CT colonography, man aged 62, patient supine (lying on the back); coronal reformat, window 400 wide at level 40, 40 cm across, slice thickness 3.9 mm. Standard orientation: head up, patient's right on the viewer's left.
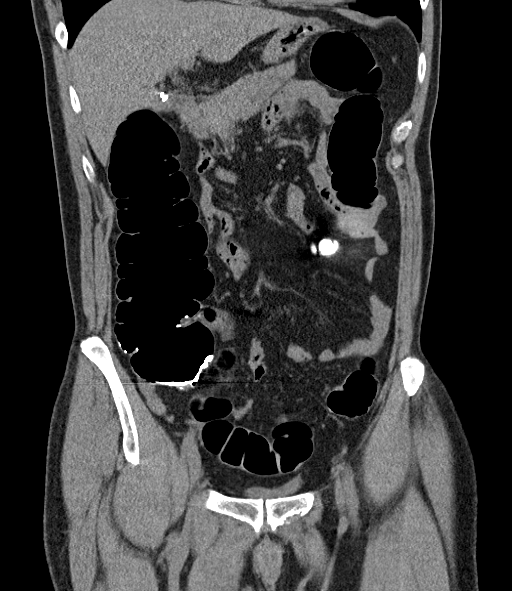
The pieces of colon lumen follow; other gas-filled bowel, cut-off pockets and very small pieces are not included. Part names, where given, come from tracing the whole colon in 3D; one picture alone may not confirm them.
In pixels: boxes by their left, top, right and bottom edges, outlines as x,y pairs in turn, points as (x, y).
The open lumen of the colon shows in 10 places.
1. Stretch from the ascending colon to the cecum, on the patient's right: (l=109, t=112, r=212, b=380); 5.0 cm wide; under 5% fluid, tagged bright, near 1800 HU, fluid at (l=199, t=356, r=212, b=369).
2. Sigmoid colon, near the midline: (l=203, t=422, r=230, b=451); 1.7 cm wide; filled with gas.
3. Sigmoid colon, near the midline: outline (238,429,242,429,245,431,245,439,240,454,239,463,235,464,228,462,222,457); 1.2 cm wide; gas-filled, no fluid.
4. Sigmoid colon, near the midline: (l=245, t=433, r=275, b=472); 1.7 cm wide; filled with gas.
5. Sigmoid colon, on the patient's left: outline (290,423,302,424,308,429,309,434,307,433,305,437,310,442,311,451,304,459,297,461,291,469,283,470,281,464,282,454,274,444,277,440,287,440,290,437,290,432,285,430,276,433,275,430,279,426); 2.1 cm wide; gas-filled, no fluid.
6. Splenic flexure, on the patient's left: (l=311, t=34, r=373, b=89); 3.7 cm wide; filled with gas.
7. Transverse colon, on the patient's left: (l=321, t=242, r=334, b=251); 0.7 cm wide; fluid-filled, almost no gas, tagged bright, near 940 HU.
8. Descending colon, on the patient's left: (l=328, t=97, r=381, b=203); 3.6 cm wide; gas only.
9. Sigmoid colon near the descending colon, on the patient's left: outline (356,372,368,375,374,384,375,390,370,398,370,403,365,407,364,412,361,411,358,414,356,412,351,415,336,412,331,408,329,398,334,392,345,392,347,390,345,387,347,380); 2.1 cm wide; no fluid.
10. Descending colon running into the splenic flexure, on the patient's left: (l=362, t=71, r=379, b=90); 1.0 cm wide; filled with gas.